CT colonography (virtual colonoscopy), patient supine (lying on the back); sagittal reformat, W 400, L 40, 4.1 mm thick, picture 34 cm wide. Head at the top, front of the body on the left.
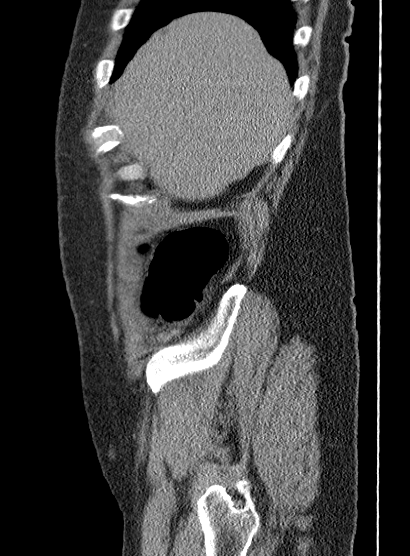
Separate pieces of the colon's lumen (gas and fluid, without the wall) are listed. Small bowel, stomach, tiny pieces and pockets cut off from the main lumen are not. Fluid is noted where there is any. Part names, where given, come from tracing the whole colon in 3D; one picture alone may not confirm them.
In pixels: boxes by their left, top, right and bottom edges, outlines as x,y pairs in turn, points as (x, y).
The plane lies 13 cm right of the midline. The open lumen of the colon shows in one place.
1. Cecum: (l=146, t=228, r=226, b=317); 4.6 cm wide.